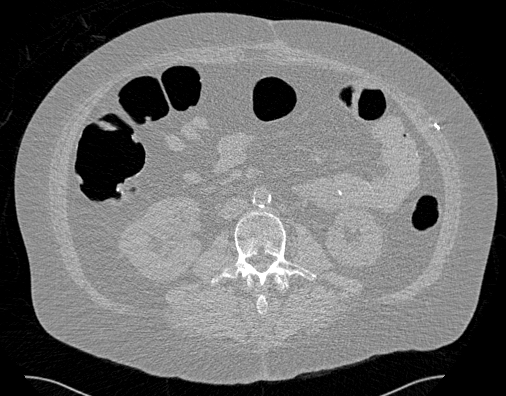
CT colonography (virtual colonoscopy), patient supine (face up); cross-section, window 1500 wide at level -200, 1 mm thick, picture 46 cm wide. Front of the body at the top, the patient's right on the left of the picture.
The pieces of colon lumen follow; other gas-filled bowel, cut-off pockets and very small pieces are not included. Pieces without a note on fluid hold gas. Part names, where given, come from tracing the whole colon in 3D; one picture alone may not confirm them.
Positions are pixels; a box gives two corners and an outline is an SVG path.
Height: about 5 cm above the top of the iliac crests. 7 separate pieces of colon lumen.
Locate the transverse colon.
On the patient's right, x1=119 y1=76 x2=168 y2=123, 3.5 cm wide; on the patient's right, x1=162 y1=66 x2=200 y2=110, 3.1 cm wide; near the midline, x1=253 y1=77 x2=295 y2=120, 3.5 cm wide; on the patient's left, x1=341 y1=87 x2=351 y2=105, 0.9 cm wide; on the patient's left, x1=358 y1=90 x2=385 y2=119, 2.3 cm wide.
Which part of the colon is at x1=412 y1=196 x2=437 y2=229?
Descending colon, 2.1 cm wide.
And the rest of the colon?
Right colic (hepatic) flexure running into the ascending colon, on the patient's right, outline M111 114L132 129L130 138L142 146L144 162L137 172L115 185L118 197L91 199L81 189L84 180L75 168L79 141L84 129L91 124L103 131L118 130L119 126L101 119Z, 5.0 cm wide, gas-filled; some tagged residue lies along the wall.